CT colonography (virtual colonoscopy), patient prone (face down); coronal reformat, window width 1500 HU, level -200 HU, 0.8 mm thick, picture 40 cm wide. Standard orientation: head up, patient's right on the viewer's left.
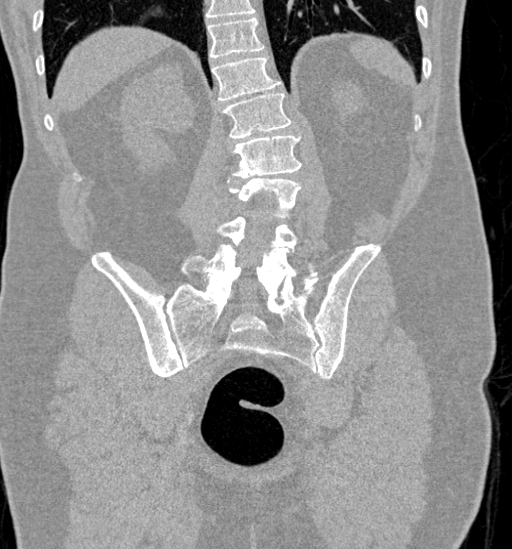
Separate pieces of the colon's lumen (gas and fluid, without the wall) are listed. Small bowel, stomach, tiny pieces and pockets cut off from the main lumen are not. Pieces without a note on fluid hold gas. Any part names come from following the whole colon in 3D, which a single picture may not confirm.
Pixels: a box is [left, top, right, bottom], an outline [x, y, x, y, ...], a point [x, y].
The open lumen of the colon shows in one place.
1. Rectum near the sigmoid colon, near the midline: [201, 368, 283, 464]; 4.2 cm wide.